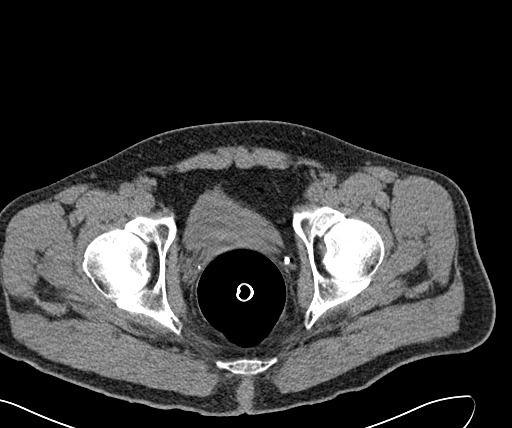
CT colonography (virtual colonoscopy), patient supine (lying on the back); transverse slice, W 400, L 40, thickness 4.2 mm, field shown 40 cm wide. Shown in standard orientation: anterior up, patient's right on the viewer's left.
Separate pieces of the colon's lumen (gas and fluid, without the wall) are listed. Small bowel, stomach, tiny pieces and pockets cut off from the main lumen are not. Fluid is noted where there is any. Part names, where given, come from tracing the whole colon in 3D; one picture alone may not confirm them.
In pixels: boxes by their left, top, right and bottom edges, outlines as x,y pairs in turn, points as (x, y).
The slice lies about 15 cm below the top of the iliac crests. The open lumen of the colon shows in one place.
| Part | Side | Place | Width | Content |
| --- | --- | --- | --- | --- |
| rectum | near the midline | (l=198, t=252, r=284, b=344) (without the non-lumen island at outline (242,280,248,281,255,290,253,298,245,304,240,303,235,298,234,295,237,284)) | 3.2 cm | gas-filled; some tagged residue lies along the wall |